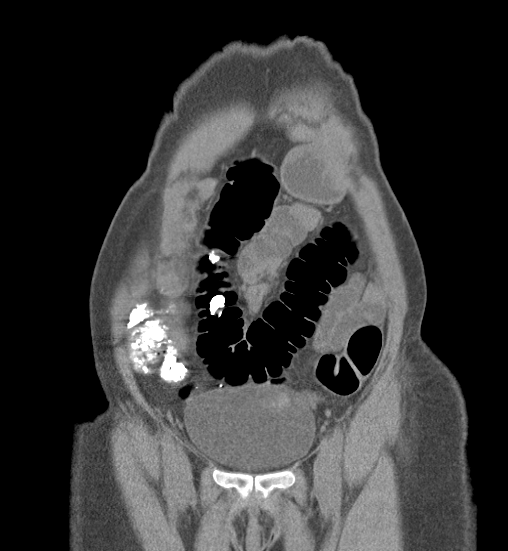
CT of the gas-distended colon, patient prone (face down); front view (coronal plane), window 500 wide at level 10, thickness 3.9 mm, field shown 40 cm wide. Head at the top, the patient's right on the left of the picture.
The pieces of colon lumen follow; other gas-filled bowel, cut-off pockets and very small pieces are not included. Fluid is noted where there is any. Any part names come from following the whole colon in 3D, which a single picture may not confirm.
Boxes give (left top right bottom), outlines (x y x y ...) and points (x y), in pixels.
The open lumen of the colon shows in 5 places.
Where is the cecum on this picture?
On the patient's right, (121 306 184 379), 3.1 cm wide, filled with fluid, tagged (360 HU).
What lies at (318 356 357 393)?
Sigmoid colon, 1.6 cm wide.
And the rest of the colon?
Transverse colon, across the midline, outline (329 228 342 229 344 246 353 253 351 259 341 254 345 263 335 260 344 268 342 280 333 285 324 278 328 291 316 290 325 298 315 305 315 318 302 315 312 325 308 335 298 334 302 344 286 340 294 348 285 350 287 364 280 364 276 375 264 365 260 380 250 372 238 382 214 373 198 349 199 338 210 332 200 327 211 315 209 303 201 306 198 299 229 293 232 301 217 310 237 308 233 320 242 325 241 336 225 349 234 354 244 341 239 349 250 352 255 346 247 334 253 323 261 320 277 331 264 318 273 303 294 311 282 299 285 293 297 295 286 286 298 283 288 277 289 268 295 260 309 262 301 256 307 247 319 248 319 240 330 244 323 236), 2.5 cm wide, under 5% fluid, contrast-tagged, about 3070 HU, fluid at (208 295 227 318).
Transverse colon, near the midline, outline (250 164 267 166 267 172 276 181 277 188 260 227 252 230 249 237 240 239 232 234 235 246 229 251 211 235 213 214 226 186 232 186 236 181 229 178 229 171 233 167), 3.6 cm wide.
Junction of the sigmoid and descending colon, on the patient's left, (349 328 380 373), 2.3 cm wide.